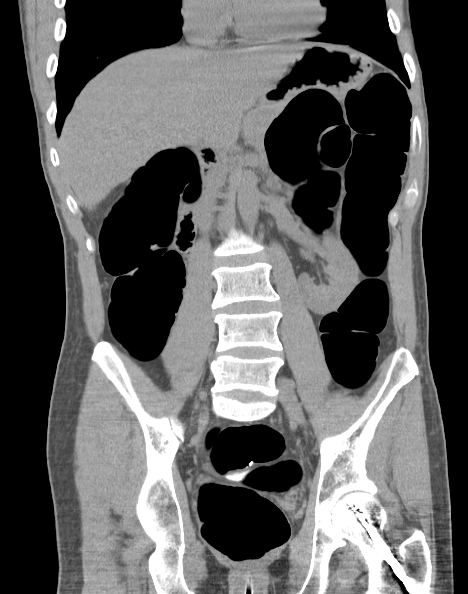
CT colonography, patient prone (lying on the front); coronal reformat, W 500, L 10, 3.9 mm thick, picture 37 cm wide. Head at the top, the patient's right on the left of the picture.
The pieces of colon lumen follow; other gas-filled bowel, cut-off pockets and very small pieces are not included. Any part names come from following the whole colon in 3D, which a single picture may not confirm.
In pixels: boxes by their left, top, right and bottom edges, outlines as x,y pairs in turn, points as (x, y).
The open lumen of the colon shows in 9 places.
| Part | Side | Place | Width | Content |
| --- | --- | --- | --- | --- |
| hepatic flexure running into the ascending colon | on the patient's right | outline (182,149,195,160,197,195,186,199,185,190,192,181,183,184,177,195,169,241,150,242,147,249,152,253,164,250,158,255,160,258,175,252,183,264,184,285,179,287,181,297,161,348,150,357,140,357,114,333,110,306,120,305,112,298,117,279,131,279,141,267,137,264,119,273,107,270,103,263,107,255,100,251,101,231,114,207,123,198,131,197,127,189,135,173,146,168,158,154,172,150,179,154) | 4.3 cm | gas only |
| rectum | across the midline | (l=199, t=485, r=289, b=559) | 5.1 cm | gas only |
| sigmoid colon | near the midline | (l=213, t=426, r=283, b=471) | 3.0 cm | gas only |
| sigmoid colon | on the patient's left | (l=248, t=463, r=299, b=489) | 1.8 cm | gas only |
| transverse colon | on the patient's left | outline (309,90,330,95,338,104,342,121,327,125,316,134,312,150,315,161,309,171,300,178,286,178,270,163,266,134,289,103) | 3.8 cm | filled with gas |
| transverse colon | on the patient's left | outline (327,173,336,175,337,193,332,204,324,207,328,212,329,220,326,224,316,227,298,212,295,206,302,190,308,186,313,186,318,177) | 2.2 cm | filled with gas |
| descending colon near the sigmoid colon | on the patient's left | outline (371,280,380,282,386,293,384,324,377,332,356,328,346,332,376,337,373,366,361,383,342,383,332,374,322,339,323,335,338,333,321,330,321,324,327,315,339,314,339,309,357,287) | 3.7 cm | gas-filled, no fluid |
| transverse colon | on the patient's left | (l=323, t=126, r=350, b=166) | 2.1 cm | filled with gas |
| descending colon running into the left colic (splenic) flexure | on the patient's left | (l=342, t=75, r=410, b=273) | 4.1 cm | no fluid |